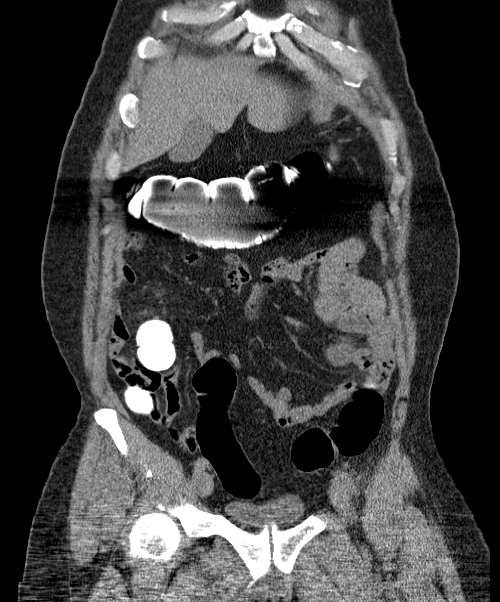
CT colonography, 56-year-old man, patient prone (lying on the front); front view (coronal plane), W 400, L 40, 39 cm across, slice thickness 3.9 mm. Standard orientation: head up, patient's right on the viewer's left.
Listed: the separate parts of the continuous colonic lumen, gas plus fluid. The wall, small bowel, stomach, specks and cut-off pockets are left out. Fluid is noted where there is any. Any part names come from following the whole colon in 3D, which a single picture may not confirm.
In pixels: boxes by their left, top, right and bottom edges, outlines as x,y pairs in turn, points as (x, y).
6 separate pieces of colon lumen.
| Part | Side | Place | Width | Content |
| --- | --- | --- | --- | --- |
| cecum | on the patient's right | (l=126, t=388, r=151, b=410) | 1.6 cm | filled with fluid, contrast-tagged, about 1180 HU |
| transverse colon near the right colic (hepatic) flexure | across the midline | outline (301,159,313,159,318,167,309,194,272,237,247,247,200,245,135,216,129,209,145,181,154,176,193,178,210,184,224,178,244,179,254,168,272,163,289,168) | 5.4 cm | part gas, part fluid |
| cecum | on the patient's right | (l=137, t=323, r=174, b=369) | 2.4 cm | fluid-filled, almost no gas, tagged bright, near 1360 HU |
| sigmoid colon | near the midline | outline (215,359,226,362,234,375,233,389,219,410,242,456,258,478,257,490,248,497,225,487,199,442,199,418,205,410,201,398,219,398,221,395,197,389,194,377) | 2.6 cm | gas |
| sigmoid colon | on the patient's left | (l=292, t=430, r=332, b=469) | 2.7 cm | gas |
| sigmoid colon | on the patient's left | outline (363,390,371,391,379,398,380,423,374,436,359,452,347,454,341,449,333,434,341,428,339,420,345,407,362,401,357,398,357,395) | 3.0 cm | gas |